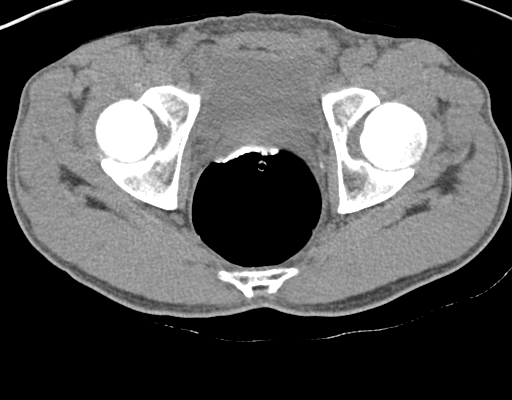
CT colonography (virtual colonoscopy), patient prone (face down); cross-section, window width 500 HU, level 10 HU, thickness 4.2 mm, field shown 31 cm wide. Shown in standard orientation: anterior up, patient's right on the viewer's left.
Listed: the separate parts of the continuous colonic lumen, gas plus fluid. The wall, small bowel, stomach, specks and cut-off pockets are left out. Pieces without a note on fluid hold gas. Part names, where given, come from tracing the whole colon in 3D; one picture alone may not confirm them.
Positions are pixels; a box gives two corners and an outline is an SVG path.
The slice lies about 12 cm below the iliac crests. One piece of colon lumen.
1. Rectum, near the midline: x1=193 y1=152 x2=319 y2=265; 5.6 cm wide; gas, with bright residue at its wall.